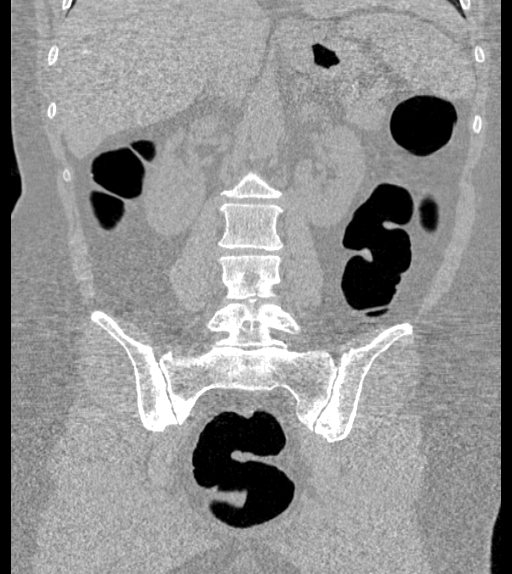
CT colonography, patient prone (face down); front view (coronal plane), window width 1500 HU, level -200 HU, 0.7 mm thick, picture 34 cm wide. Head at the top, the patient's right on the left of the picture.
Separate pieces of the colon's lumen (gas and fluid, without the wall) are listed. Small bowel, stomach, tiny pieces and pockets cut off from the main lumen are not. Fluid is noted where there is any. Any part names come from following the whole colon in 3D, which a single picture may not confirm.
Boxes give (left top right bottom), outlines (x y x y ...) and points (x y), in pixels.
Colon lumen: 7 pieces.
Ascending colon near the right colic (hepatic) flexure, on the patient's right, at (92 193 122 227): 1.7 cm wide. Ascending colon near the right colic (hepatic) flexure, on the patient's right, at (93 149 143 198): 2.8 cm wide. Right colic (hepatic) flexure running into the ascending colon, on the patient's right, at (132 141 153 159): 1.0 cm wide. Sigmoid colon near the rectum, near the midline, at outline (224 412 246 419 255 412 264 412 274 418 284 436 277 454 258 455 234 449 229 456 240 463 251 461 275 467 293 484 291 499 282 511 245 527 223 521 212 506 225 503 242 508 247 489 201 485 193 471 193 453 201 433): 2.9 cm wide. Descending colon, on the patient's left, at (342 184 412 309): 2.9 cm wide. Splenic flexure, on the patient's left, at (391 96 456 155): 3.7 cm wide. Transverse colon, on the patient's left, at (421 201 435 228): 0.9 cm wide.